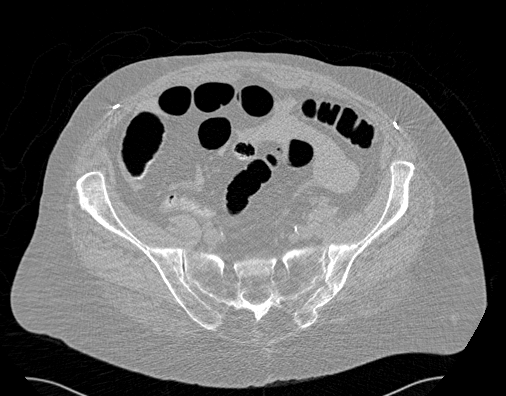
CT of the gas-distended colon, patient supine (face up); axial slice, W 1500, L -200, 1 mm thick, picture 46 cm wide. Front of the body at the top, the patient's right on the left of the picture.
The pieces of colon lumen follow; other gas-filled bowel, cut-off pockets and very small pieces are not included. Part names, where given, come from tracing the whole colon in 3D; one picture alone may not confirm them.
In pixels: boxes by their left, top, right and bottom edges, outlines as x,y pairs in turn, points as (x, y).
The slice lies about 6 cm below the iliac crests. 6 separate pieces of colon lumen.
| Part | Side | Place | Width | Content |
| --- | --- | --- | --- | --- |
| cecum | on the patient's right | outline (143,112,154,115,162,124,163,131,158,147,151,158,144,163,142,171,133,175,123,158,123,143,132,120) | 3.1 cm | gas-filled; some tagged residue lies along the wall |
| sigmoid colon | near the midline | outline (255,160,260,160,267,166,270,171,269,177,267,180,261,181,256,191,247,196,247,202,244,207,233,213,227,206,228,200,226,198,229,191,227,188,234,178,243,170,245,171,248,165) | 2.1 cm | no fluid |
| sigmoid colon | on the patient's left | (l=289, t=140, r=312, b=166) | 2.0 cm | filled with gas |
| sigmoid colon | on the patient's left | (l=302, t=100, r=315, b=116) | 1.1 cm | filled with gas |
| sigmoid colon | on the patient's left | outline (323,102,329,104,329,109,331,111,335,105,339,106,335,118,331,124,328,123,326,120,322,121,318,118,318,111) | 1.2 cm | gas-filled, no fluid |
| sigmoid colon | on the patient's left | outline (346,108,352,110,356,115,352,125,353,131,359,126,362,120,372,127,372,137,370,139,370,144,367,147,362,147,358,143,353,143,350,137,345,136,337,129,337,124,344,109) | 1.6 cm | gas-filled, no fluid |